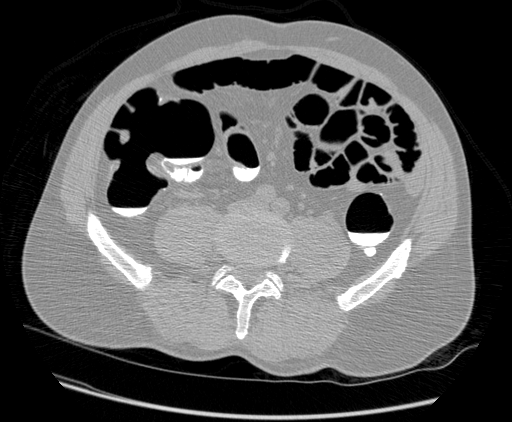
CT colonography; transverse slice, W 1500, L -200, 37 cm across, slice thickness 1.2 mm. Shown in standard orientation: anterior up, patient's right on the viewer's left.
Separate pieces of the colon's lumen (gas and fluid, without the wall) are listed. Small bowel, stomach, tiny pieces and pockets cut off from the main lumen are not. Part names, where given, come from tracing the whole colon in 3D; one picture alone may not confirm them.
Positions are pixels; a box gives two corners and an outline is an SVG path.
Patient supine (face up): fluid settles along the posterior wall.
Height: about 1 cm below the iliac crests. Colon lumen: 2 pieces.
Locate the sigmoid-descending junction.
On the patient's left, x1=346 y1=193 x2=392 y2=255, 3.1 cm wide, fluid fills about 30%, tagged (1190 HU), up to 18 mm deep, fluid at x1=349 y1=231 x2=388 y2=255.
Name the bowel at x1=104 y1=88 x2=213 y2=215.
Cecum near the ascending colon, 4.2 cm wide, 5% of it is fluid, contrast-tagged, about 1100 HU, up to 7 mm deep, fluid at x1=163 y1=156 x2=201 y2=164 and x1=113 y1=206 x2=146 y2=215.